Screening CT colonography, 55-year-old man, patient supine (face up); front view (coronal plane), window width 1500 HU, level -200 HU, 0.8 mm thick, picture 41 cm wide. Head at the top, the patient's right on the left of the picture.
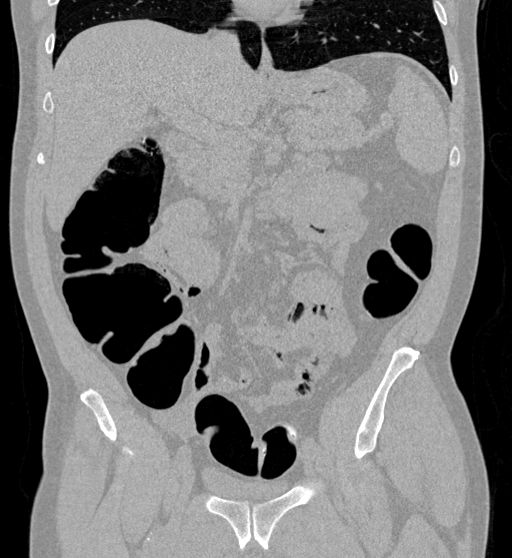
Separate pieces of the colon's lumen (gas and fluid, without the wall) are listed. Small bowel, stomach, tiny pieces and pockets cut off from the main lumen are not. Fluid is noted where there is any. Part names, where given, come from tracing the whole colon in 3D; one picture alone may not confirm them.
Boxes give (left top right bottom), outlines (x y x y ...) and points (x y), in pixels.
Colon lumen: 7 pieces.
Colon, on the patient's right, at outline (148 139 155 143 151 150 158 148 155 154 161 156 164 166 157 212 148 225 148 236 125 252 103 245 100 251 110 259 108 264 66 272 65 260 82 256 66 254 62 249 66 219 85 192 98 190 95 184 103 182 98 179 106 175 103 172 117 173 108 167 118 153 131 158 130 150 135 149 152 157 153 152 147 150): 5.2 cm wide. Colon, on the patient's right, at outline (128 264 143 265 158 274 159 279 166 279 170 289 162 300 166 302 176 296 181 311 154 331 128 360 116 362 103 352 103 345 114 332 106 331 97 342 87 340 73 319 63 283 65 279 90 275 110 276): 5.3 cm wide. Colon, on the patient's right, at outline (180 325 192 331 191 363 182 378 176 400 167 407 150 406 134 394 128 383 128 372 137 365 142 354 161 343 163 335 172 335): 4.0 cm wide. Colon, near the midline, at outline (213 394 235 405 246 423 252 437 250 448 257 449 255 474 237 471 213 455 210 443 214 434 219 431 218 425 208 425 201 432 198 431 196 407 203 398): 3.1 cm wide. Colon, on the patient's left, at (261 427 295 478): 2.2 cm wide, gas, with bright residue at its wall. Colon, on the patient's left, at (363 251 417 316): 2.9 cm wide. Colon, on the patient's left, at (391 225 431 278): 2.9 cm wide.